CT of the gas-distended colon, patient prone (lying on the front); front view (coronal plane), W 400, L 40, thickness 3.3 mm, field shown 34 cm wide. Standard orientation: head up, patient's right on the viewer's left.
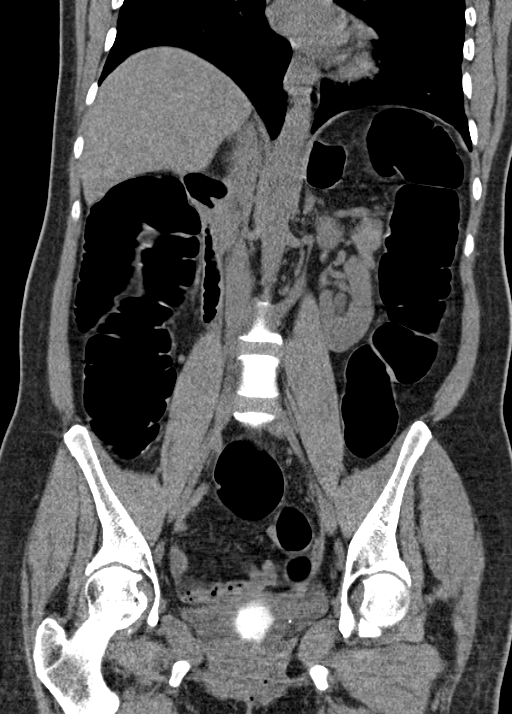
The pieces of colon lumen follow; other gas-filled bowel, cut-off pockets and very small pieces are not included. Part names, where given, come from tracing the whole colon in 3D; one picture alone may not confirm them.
Positions are pixels; a box gives two corners and an outline is an SVG path.
The open lumen of the colon shows in 11 places.
Transverse colon running into the right colic (hepatic) flexure, on the patient's right, at outline M143 177L158 182L175 179L181 185L186 204L197 214L198 231L161 229L134 216L138 230L128 243L122 281L97 318L90 325H83L78 320L77 300L79 284L84 282L81 275L85 255L90 254L85 246L92 208L117 185Z: 3.1 cm wide, no fluid. Ascending colon, on the patient's right, at x1=85 y1=300 x2=174 y2=454: 5.1 cm wide, gas only. Ascending colon near the right colic (hepatic) flexure, on the patient's right, at x1=145 y1=237 x2=197 y2=301: 2.4 cm wide, gas only. Sigmoid colon, near the midline, at x1=216 y1=444 x2=282 y2=517: 3.8 cm wide, gas-filled, no fluid. Rectum, near the midline, at x1=237 y1=610 x2=266 y2=638: 1.4 cm wide, filled with fluid, tagged bright, near 450 HU. Sigmoid colon, near the midline, at x1=278 y1=511 x2=309 y2=548: 2.0 cm wide, no fluid. Sigmoid colon, near the midline, at x1=291 y1=561 x2=307 y2=576: 0.8 cm wide, filled with gas. Descending colon near the sigmoid colon, on the patient's left, at x1=343 y1=347 x2=396 y2=455: 3.4 cm wide, no fluid. Left colic (splenic) flexure, on the patient's left, at x1=369 y1=110 x2=461 y2=186: 3.5 cm wide, gas-filled, no fluid. Descending colon, on the patient's left, at outline M386 324L396 325L406 330L415 340L423 337L433 344V354L429 364L425 371L413 381H401L374 341L376 332Z: 2.6 cm wide, filled with gas. Descending colon, on the patient's left, at x1=380 y1=185 x2=456 y2=330: 4.1 cm wide, no fluid.